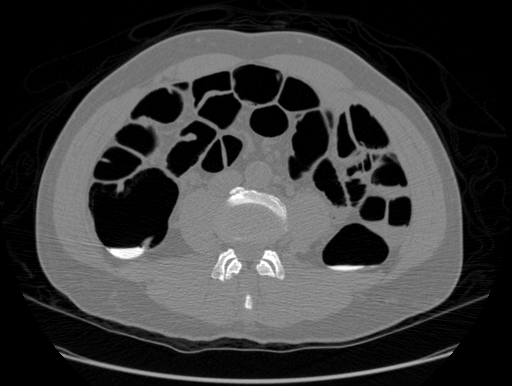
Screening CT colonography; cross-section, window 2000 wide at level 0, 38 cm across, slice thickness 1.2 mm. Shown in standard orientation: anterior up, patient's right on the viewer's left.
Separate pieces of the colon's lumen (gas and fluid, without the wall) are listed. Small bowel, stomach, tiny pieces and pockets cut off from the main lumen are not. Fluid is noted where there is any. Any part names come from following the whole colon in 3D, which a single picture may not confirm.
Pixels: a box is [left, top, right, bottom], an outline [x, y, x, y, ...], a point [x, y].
The fluid lies against the posterior wall of the bowel, so the patient is supine (face up).
Height: about 2 cm above the iliac crests. The open lumen of the colon shows in 4 places.
1. Ascending colon, on the patient's right: [89, 168, 177, 258]; 3.9 cm wide; about 5% fluid, tagged bright, near 930 HU, up to 10 mm deep, fluid at [107, 245, 143, 258].
2. Cecum, on the patient's right: [94, 148, 140, 179]; 1.7 cm wide.
3. Cecum, on the patient's right: [116, 124, 153, 154]; 1.7 cm wide.
4. Descending colon, on the patient's left: [323, 224, 387, 270]; 3.2 cm wide; about 10% fluid, contrast-tagged, about 730 HU, up to 5 mm deep, fluid at [328, 264, 368, 270].
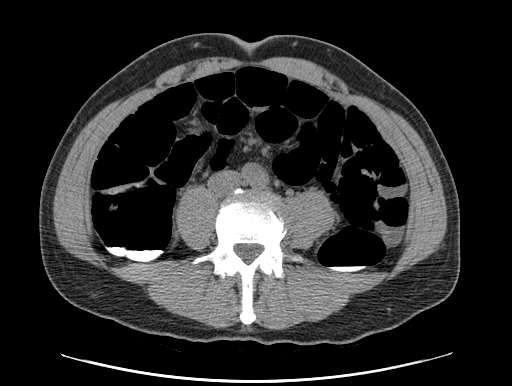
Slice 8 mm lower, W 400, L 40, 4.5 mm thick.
Colon lumen: 3 pieces.
1. Cecum, on the patient's right: outline [146, 104, 171, 125, 172, 140, 167, 152, 153, 165, 144, 161, 147, 172, 138, 178, 95, 187, 93, 172, 103, 147, 108, 143, 121, 150, 123, 147, 110, 137, 127, 118, 144, 113, 141, 108]; 3.5 cm wide.
2. Upper cecum or lowest ascending colon, on the patient's right: [93, 187, 173, 260]; 4.2 cm wide; 15% of it is fluid, tagged bright, near 830 HU, up to 13 mm deep, fluid at [108, 243, 162, 260].
3. Descending colon, on the patient's left: [319, 228, 383, 270]; 2.8 cm wide; 10% of it is fluid, tagged bright, near 680 HU, up to 4 mm deep, fluid at [328, 265, 365, 270].
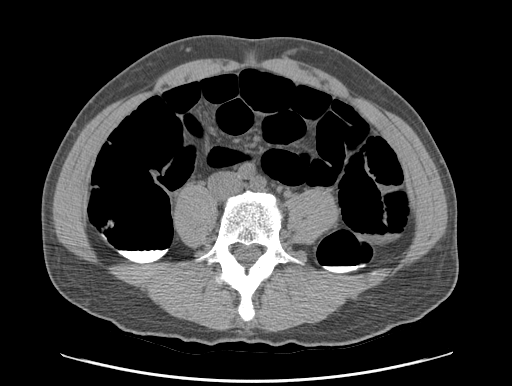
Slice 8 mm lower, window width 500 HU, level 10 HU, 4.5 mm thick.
The open lumen of the colon shows in 2 places.
1. Cecum near the ascending colon, on the patient's right: outline [153, 97, 158, 97, 179, 121, 181, 132, 179, 145, 169, 158, 158, 168, 146, 169, 151, 183, 167, 197, 170, 241, 158, 258, 138, 262, 123, 255, 119, 251, 122, 247, 108, 233, 115, 227, 116, 218, 105, 219, 103, 214, 94, 222, 89, 206, 91, 198, 97, 195, 95, 192, 105, 190, 92, 181, 103, 146, 106, 143, 112, 147, 112, 133]; 4.2 cm wide; fluid fills about 5%, tagged (850 HU), up to 12 mm deep, fluid at [119, 247, 166, 262].
2. Descending colon, on the patient's left: [317, 231, 357, 272]; 2.8 cm wide; fluid fills about 15%, contrast-tagged, about 780 HU, up to 7 mm deep, fluid at [323, 264, 357, 272].